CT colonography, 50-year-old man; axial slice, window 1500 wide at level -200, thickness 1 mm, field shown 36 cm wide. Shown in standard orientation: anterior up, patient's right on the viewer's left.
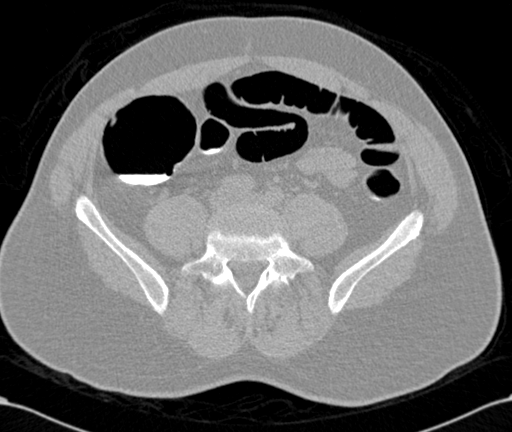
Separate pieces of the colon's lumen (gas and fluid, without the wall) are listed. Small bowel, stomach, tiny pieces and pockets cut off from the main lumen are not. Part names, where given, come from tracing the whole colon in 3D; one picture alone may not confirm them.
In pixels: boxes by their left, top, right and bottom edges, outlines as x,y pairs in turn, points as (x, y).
Position: supine (lying on the back), as the fluid layers on the posterior side.
Level: about 2 cm below the iliac crests. The open lumen of the colon shows in 2 places.
Cecum, on the patient's right, at (l=103, t=96, r=195, b=184): 5.1 cm wide, 10% of it is fluid, tagged bright, near 1360 HU, up to 8 mm deep, fluid at (l=119, t=173, r=168, b=184). Junction of the sigmoid and descending colon, on the patient's left, at (l=367, t=170, r=399, b=196): 1.6 cm wide, filled with gas.